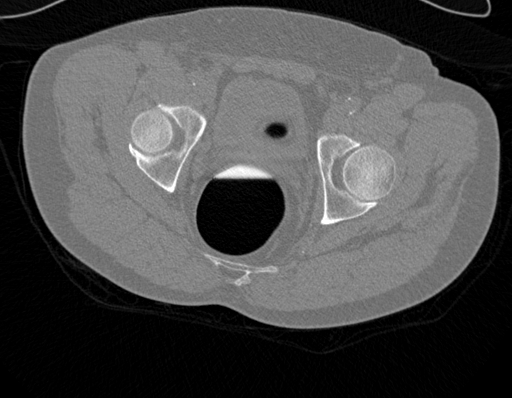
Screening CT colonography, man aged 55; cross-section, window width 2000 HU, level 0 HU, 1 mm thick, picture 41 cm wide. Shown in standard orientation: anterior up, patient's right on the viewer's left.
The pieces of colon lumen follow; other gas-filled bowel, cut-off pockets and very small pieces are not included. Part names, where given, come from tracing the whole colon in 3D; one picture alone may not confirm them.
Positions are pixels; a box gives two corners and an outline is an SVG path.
The fluid lies against the front wall of the bowel, so the patient is prone (face down).
Level: about 13 cm below the top of the iliac crests. The open lumen of the colon shows in 2 places.
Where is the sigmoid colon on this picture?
Near the midline, x1=268 y1=125 x2=285 y2=135, 0.8 cm wide, gas only.
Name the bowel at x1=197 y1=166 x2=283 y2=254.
Rectum, 6.3 cm wide, 10% of it is fluid, contrast-tagged, about 830 HU, up to 12 mm deep, fluid at x1=216 y1=166 x2=272 y2=180.